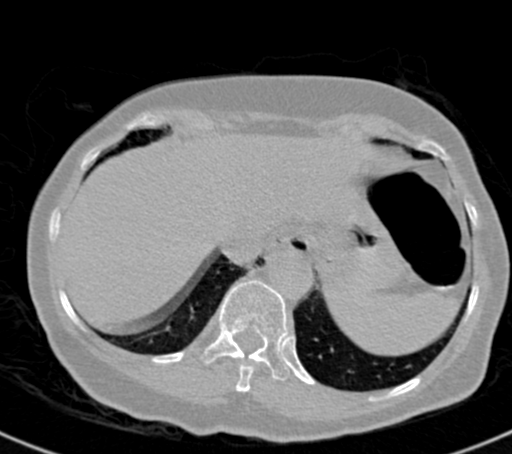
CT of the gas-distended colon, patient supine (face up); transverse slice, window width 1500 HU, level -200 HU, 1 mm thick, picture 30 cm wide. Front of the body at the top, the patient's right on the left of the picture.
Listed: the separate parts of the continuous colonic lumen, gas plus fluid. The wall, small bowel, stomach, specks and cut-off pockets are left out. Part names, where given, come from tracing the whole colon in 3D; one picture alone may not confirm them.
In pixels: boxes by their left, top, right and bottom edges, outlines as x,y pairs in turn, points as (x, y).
The slice lies about 18 cm above the top of the iliac crests. Colon lumen: one piece.
1. Left colic (splenic) flexure, on the patient's left: outline (403,173,414,173,434,188,457,223,458,246,464,252,464,262,449,289,435,288,435,283,415,271,369,200,369,190,376,182); 3.7 cm wide; under 5% fluid, up to 4 mm deep, fluid at (l=435, t=284, r=453, b=290).
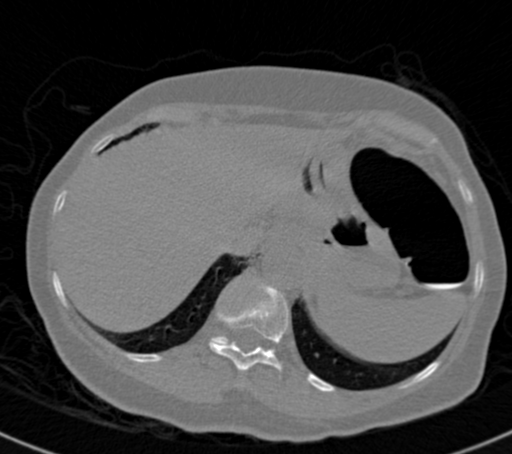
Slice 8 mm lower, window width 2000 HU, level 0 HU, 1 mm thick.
One piece of colon lumen.
1. Left colic (splenic) flexure, on the patient's left: outline (365,149,378,149,411,163,445,195,459,220,467,251,468,267,461,285,446,289,423,286,409,264,413,257,401,257,390,228,382,227,364,208,352,184,351,166,354,157); 3.9 cm wide; a little fluid, tagged (670 HU), up to 5 mm deep, fluid at (l=422, t=281, r=462, b=289).
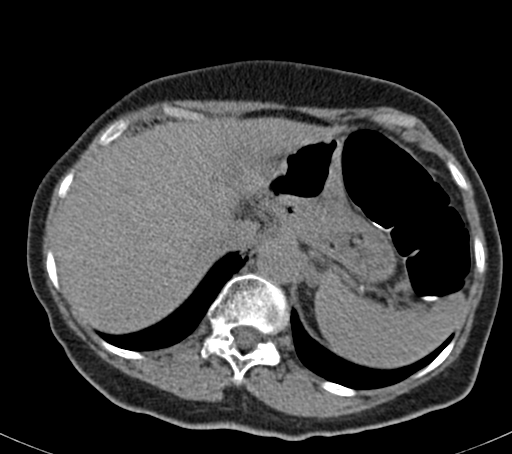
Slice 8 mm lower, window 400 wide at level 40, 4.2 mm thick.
One piece of colon lumen.
1. Left colic (splenic) flexure running into the transverse colon, on the patient's left: outline (363,132,378,135,409,156,446,196,444,208,456,213,461,222,456,229,467,235,467,270,455,280,460,283,457,288,441,293,419,292,407,262,424,248,420,245,401,253,392,234,397,225,386,227,379,223,351,196,345,180,344,154,347,142); 4.0 cm wide; gas-filled; some tagged residue lies along the wall.